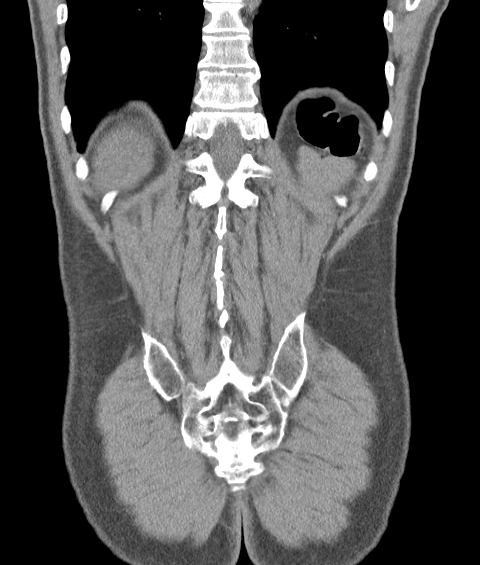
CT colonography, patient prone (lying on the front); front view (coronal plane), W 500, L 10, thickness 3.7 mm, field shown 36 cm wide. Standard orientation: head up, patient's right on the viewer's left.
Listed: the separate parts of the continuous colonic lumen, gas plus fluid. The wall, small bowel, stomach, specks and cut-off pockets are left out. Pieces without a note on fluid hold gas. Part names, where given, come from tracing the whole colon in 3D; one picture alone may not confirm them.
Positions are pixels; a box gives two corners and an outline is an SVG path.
The open lumen of the colon shows in one place.
| Part | Side | Place | Width |
| --- | --- | --- | --- |
| descending colon | on the patient's left | outline M322 100L331 104L330 108L320 113L322 119H327L329 115L335 113L337 124L350 118L355 120L354 133L357 137V146L354 152L333 153L330 143L320 146L301 134L298 121L300 107L305 102Z | 2.0 cm |